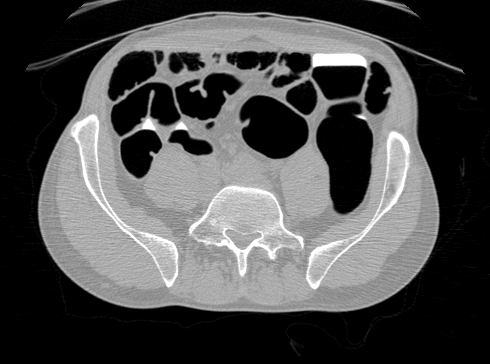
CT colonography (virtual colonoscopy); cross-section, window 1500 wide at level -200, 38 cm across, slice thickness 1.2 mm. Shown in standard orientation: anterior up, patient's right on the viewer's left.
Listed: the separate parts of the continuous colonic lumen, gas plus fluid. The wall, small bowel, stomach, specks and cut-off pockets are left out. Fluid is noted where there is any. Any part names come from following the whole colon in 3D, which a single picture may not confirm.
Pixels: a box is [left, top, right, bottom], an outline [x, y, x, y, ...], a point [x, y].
Position: prone (face down), as the fluid layers on the anterior side.
Level: about 4 cm below the iliac crests. 3 separate pieces of colon lumen.
Colonic loop, near the midline, at [241, 96, 307, 158]: 4.0 cm wide. Colonic loop, on the patient's left, at [312, 54, 366, 98]: 3.4 cm wide, fluid fills about 35%, contrast-tagged, about 950 HU, up to 12 mm deep, fluid at [313, 54, 366, 68]. Colonic loop, on the patient's left, at [317, 103, 371, 212]: 4.1 cm wide.